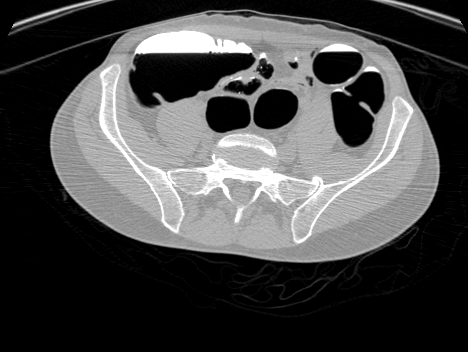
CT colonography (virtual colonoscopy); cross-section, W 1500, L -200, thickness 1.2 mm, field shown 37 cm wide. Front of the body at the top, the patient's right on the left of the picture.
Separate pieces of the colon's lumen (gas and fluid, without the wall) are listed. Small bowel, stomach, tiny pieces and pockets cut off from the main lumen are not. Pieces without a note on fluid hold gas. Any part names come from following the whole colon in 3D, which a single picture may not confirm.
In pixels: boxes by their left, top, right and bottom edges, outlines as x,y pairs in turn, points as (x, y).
The fluid lies against the front wall of the bowel, so the patient is prone (lying on the front).
The slice lies about 5 cm below the iliac crests. The open lumen of the colon shows in 6 places.
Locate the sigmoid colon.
Near the midline, (l=206, t=97, r=249, b=131), 2.7 cm wide; near the midline, (l=254, t=89, r=297, b=128), 2.9 cm wide; on the patient's left, (l=313, t=44, r=361, b=83), 2.9 cm wide, 15% of it is fluid, tagged (1130 HU), up to 7 mm deep, fluid at (l=320, t=44, r=357, b=52).
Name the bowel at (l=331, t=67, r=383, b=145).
Junction of the sigmoid and descending colon, 2.8 cm wide, a little fluid, contrast-tagged, about 970 HU, up to 5 mm deep, fluid at (l=365, t=67, r=378, b=73).
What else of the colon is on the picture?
Ascending colon near the cecum, on the patient's right, (l=130, t=30, r=253, b=105), 5.2 cm wide, fluid fills about 35%, contrast-tagged, about 1280 HU, up to 21 mm deep, fluid at (l=136, t=30, r=251, b=56).
Cecum, near the midline, outline (253,80,255,80,256,83,259,83,259,85,251,93,245,93,243,90,236,91,225,87,227,87,231,82,235,83,236,81,240,82,243,86,247,86,250,82,252,84), 0.7 cm wide, gas, with bright residue at its wall.